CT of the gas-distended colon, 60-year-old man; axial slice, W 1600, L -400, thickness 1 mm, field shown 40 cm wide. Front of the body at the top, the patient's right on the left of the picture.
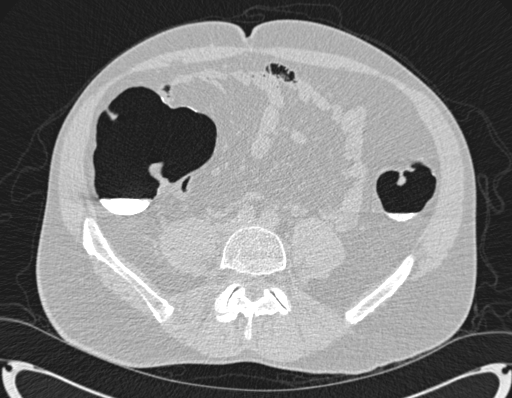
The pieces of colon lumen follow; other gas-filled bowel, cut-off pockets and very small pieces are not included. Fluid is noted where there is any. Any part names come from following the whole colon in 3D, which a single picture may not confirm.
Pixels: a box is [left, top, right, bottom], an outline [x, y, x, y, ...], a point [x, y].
Position: supine (lying on the back), as the fluid layers on the posterior side.
The slice lies about 1 cm below the iliac crests. The open lumen of the colon shows in 2 places.
1. Cecum, on the patient's right: outline [138, 87, 154, 92, 170, 109, 187, 108, 210, 119, 215, 127, 214, 145, 201, 165, 174, 181, 163, 176, 163, 161, 151, 162, 147, 171, 158, 183, 155, 194, 147, 198, 143, 210, 122, 215, 109, 211, 96, 190, 97, 124, 103, 112, 114, 121, 119, 115, 109, 108, 112, 101, 127, 89]; 5.0 cm wide; fluid fills about 5%, tagged (1780 HU), up to 15 mm deep, fluid at [101, 197, 147, 215].
2. Descending colon near the sigmoid colon, on the patient's left: [377, 164, 435, 220]; 2.6 cm wide; fluid fills about 10%, tagged bright, near 650 HU, up to 7 mm deep, fluid at [387, 212, 416, 220].